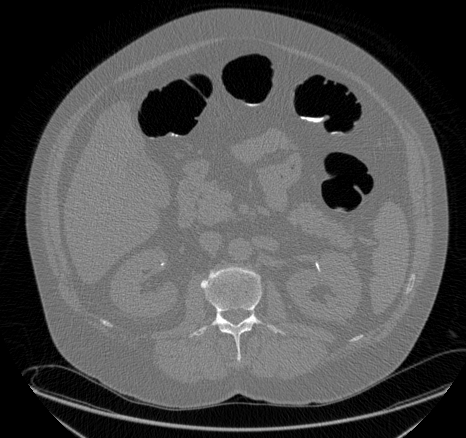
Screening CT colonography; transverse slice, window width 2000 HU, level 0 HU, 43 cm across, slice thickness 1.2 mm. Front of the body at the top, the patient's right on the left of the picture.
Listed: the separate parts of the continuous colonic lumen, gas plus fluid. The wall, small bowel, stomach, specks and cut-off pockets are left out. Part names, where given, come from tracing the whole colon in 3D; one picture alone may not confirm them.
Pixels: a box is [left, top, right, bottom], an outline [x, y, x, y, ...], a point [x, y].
The fluid lies against the back wall of the bowel, so the patient is supine (lying on the back).
The slice lies about 7 cm above the top of the iliac crests. 5 separate pieces of colon lumen.
| Part | Side | Place | Width | Content |
| --- | --- | --- | --- | --- |
| transverse colon | on the patient's right | [138, 80, 205, 136] | 4.0 cm | filled with gas |
| transverse colon | on the patient's right | outline [196, 75, 202, 75, 209, 80, 211, 90, 207, 97, 191, 81, 191, 77] | 1.2 cm | no fluid |
| transverse colon | near the midline | [222, 55, 271, 102] | 4.0 cm | gas, with bright residue at its wall |
| splenic flexure running into the transverse colon | on the patient's left | [295, 75, 360, 131] | 3.3 cm | fluid fills about 5%, tagged bright, near 1160 HU, up to 7 mm deep, fluid at [301, 115, 323, 122] |
| descending colon near the splenic flexure | on the patient's left | [322, 153, 372, 210] | 2.6 cm | gas only |